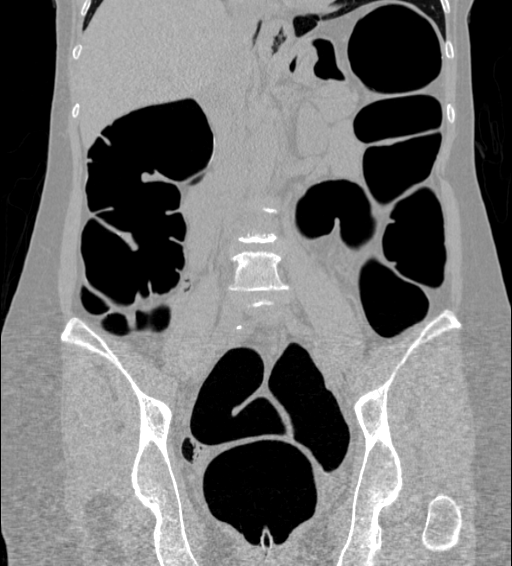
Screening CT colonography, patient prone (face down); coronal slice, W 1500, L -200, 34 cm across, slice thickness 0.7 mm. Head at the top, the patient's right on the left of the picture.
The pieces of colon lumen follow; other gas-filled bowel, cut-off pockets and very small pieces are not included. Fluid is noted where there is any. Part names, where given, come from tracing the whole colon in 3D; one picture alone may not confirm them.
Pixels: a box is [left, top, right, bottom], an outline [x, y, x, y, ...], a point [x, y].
13 separate pieces of colon lumen.
Right colic (hepatic) flexure running into the ascending colon, on the patient's right, at [81, 100, 212, 304]: 4.8 cm wide. Ascending colon, on the patient's right, at outline [83, 287, 100, 299, 107, 307, 107, 309, 100, 313, 94, 313, 87, 310, 82, 302]: 1.1 cm wide. Ascending colon near the cecum, on the patient's right, at [103, 313, 127, 334]: 1.2 cm wide. Upper cecum or lowest ascending colon, on the patient's right, at [136, 309, 168, 330]: 1.2 cm wide. Sigmoid colon near the rectum, near the midline, at outline [240, 348, 258, 355, 262, 379, 253, 392, 231, 408, 230, 415, 233, 418, 252, 401, 265, 399, 275, 409, 283, 432, 203, 443, 191, 429, 200, 390, 221, 358]: 3.1 cm wide. Rectum, across the midline, at [204, 440, 315, 544]: 5.8 cm wide. Sigmoid colon, on the patient's left, at outline [294, 343, 307, 352, 319, 371, 347, 427, 345, 453, 337, 467, 330, 470, 324, 469, 308, 446, 295, 439, 291, 416, 269, 387, 275, 364]: 3.3 cm wide. Sigmoid colon, on the patient's left, at [296, 180, 372, 246]: 2.6 cm wide. Splenic flexure, on the patient's left, at [348, 5, 440, 92]: 5.8 cm wide. Descending colon, on the patient's left, at [354, 95, 441, 141]: 2.6 cm wide. Descending colon near the sigmoid colon, on the patient's left, at [360, 260, 427, 336]: 3.6 cm wide. Descending colon, on the patient's left, at outline [438, 133, 439, 146, 428, 175, 391, 200, 378, 201, 364, 176, 363, 159, 367, 148, 391, 146]: 3.3 cm wide. Transverse colon, on the patient's left, at [383, 189, 445, 286]: 3.8 cm wide.